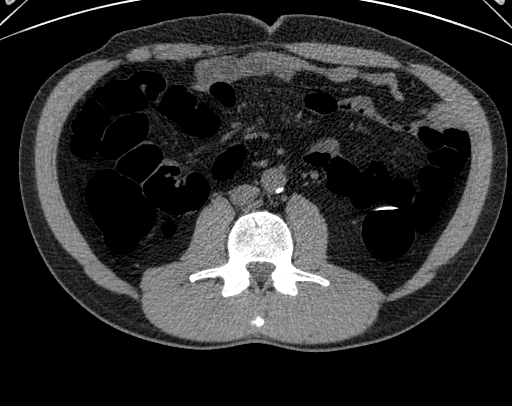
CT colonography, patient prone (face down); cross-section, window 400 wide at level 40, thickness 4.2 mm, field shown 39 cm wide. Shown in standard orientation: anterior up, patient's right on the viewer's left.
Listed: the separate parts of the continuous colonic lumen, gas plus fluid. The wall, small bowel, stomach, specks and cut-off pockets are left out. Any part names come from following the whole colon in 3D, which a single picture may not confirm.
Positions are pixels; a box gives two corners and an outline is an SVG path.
Height: about 6 cm above the iliac crests. Colon lumen: 5 pieces.
| Part | Side | Place | Width | Content |
| --- | --- | --- | --- | --- |
| transverse colon | on the patient's right | x1=73 y1=138 x2=91 y2=156 | 0.9 cm | no fluid |
| transverse colon | on the patient's right | outline M90 100L106 115L104 123L100 126V132L92 141L74 131V123L78 119V115L80 113L85 116L89 114L84 107Z | 1.8 cm | filled with gas |
| ascending colon | on the patient's right | x1=87 y1=178 x2=154 y2=234 | 3.5 cm | gas only |
| ascending colon | on the patient's right | x1=106 y1=235 x2=134 y2=251 | 1.2 cm | gas only |
| descending colon | on the patient's left | x1=363 y1=210 x2=412 y2=258 | 3.5 cm | gas-filled; some tagged residue lies along the wall |
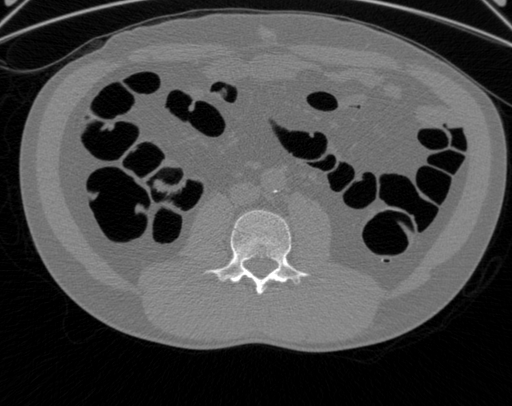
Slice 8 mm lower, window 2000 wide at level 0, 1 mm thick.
Colon lumen: 2 pieces.
| Part | Side | Place | Width | Content |
| --- | --- | --- | --- | --- |
| ascending colon | on the patient's right | x1=87 y1=167 x2=149 y2=240 | 3.0 cm | gas only |
| descending colon | on the patient's left | x1=363 y1=211 x2=411 y2=253 | 2.7 cm | gas-filled, no fluid |
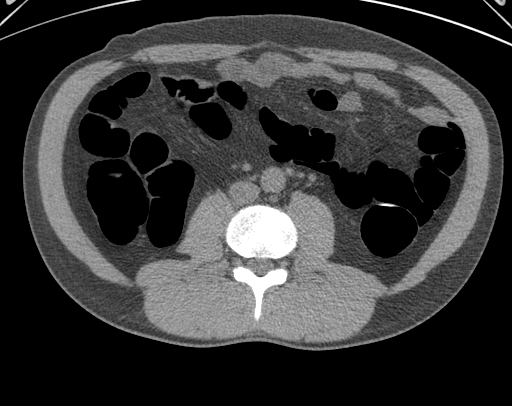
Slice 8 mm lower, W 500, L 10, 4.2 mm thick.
The open lumen of the colon shows in 4 places.
| Part | Side | Place | Width | Content |
| --- | --- | --- | --- | --- |
| ascending colon | on the patient's right | x1=88 y1=173 x2=146 y2=222 | 2.8 cm | filled with gas |
| upper cecum or lowest ascending colon | on the patient's right | x1=92 y1=161 x2=126 y2=172 | 0.8 cm | filled with gas |
| ascending colon | on the patient's right | outline M100 221H105L115 226H123L128 230L133 231V233L131 237L125 242H117L112 240L105 233Z | 1.3 cm | gas only |
| descending colon | on the patient's left | x1=362 y1=207 x2=415 y2=254 | 3.4 cm | gas-filled, no fluid |